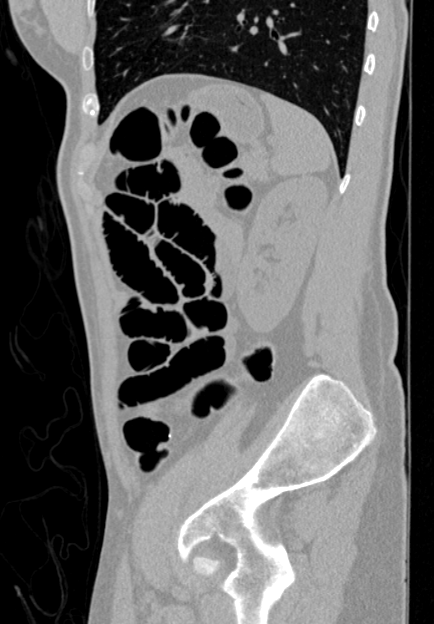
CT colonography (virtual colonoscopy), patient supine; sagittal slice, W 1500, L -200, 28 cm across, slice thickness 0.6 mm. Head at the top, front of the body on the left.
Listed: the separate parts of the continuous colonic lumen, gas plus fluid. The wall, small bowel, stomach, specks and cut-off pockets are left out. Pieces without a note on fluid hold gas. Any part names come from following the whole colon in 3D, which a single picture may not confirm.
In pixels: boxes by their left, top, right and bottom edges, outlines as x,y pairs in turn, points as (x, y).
The plane lies 7 cm left of the midline. The open lumen of the colon shows in 6 places.
| Part | Place | Width |
| --- | --- | --- |
| colonic loop | (l=110, t=107, r=160, b=160) | 2.8 cm |
| colonic loop | outline (138,417,161,422,168,428,167,439,159,441,155,446,157,452,164,451,165,454,158,458,150,470,142,469,140,458,144,453,133,449,125,437,125,423) | 2.1 cm |
| colonic loop | outline (202,112,209,113,218,123,219,129,214,137,225,137,235,146,236,156,224,165,218,167,209,165,203,156,205,147,197,146,190,134,196,116) | 1.8 cm |
| colonic loop | outline (211,384,221,384,227,387,227,394,222,404,218,408,210,405,208,407,208,413,206,415,199,416,193,411,194,402,200,392,203,391,205,387) | 1.4 cm |
| colonic loop | (l=225, t=186, r=250, b=208) | 1.4 cm |
| colonic loop | (l=244, t=349, r=271, b=380) | 1.4 cm |